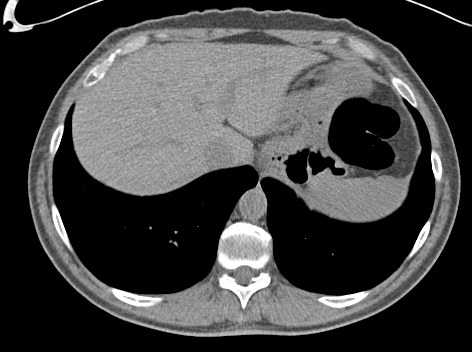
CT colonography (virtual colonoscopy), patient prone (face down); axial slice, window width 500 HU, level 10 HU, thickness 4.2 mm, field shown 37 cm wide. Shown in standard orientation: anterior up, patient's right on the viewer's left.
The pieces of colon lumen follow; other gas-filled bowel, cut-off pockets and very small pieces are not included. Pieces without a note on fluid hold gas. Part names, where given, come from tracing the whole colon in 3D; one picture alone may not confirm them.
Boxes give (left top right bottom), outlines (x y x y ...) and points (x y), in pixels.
Level: about 19 cm above the iliac crests. The open lumen of the colon shows in one place.
1. Loop of colon, on the patient's left: (330 101 398 167); 2.7 cm wide.